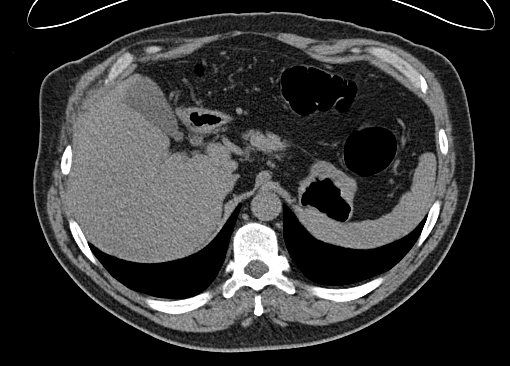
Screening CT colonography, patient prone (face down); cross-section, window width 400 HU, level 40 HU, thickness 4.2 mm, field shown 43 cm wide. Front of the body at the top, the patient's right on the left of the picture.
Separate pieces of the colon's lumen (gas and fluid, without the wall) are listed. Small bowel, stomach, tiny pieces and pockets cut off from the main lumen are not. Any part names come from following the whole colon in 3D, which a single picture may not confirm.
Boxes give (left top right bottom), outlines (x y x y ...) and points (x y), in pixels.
The slice lies about 18 cm above the iliac crests. 2 separate pieces of colon lumen.
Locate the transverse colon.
On the patient's left, outline (295 67 304 68 306 77 312 69 328 75 332 81 335 76 341 80 339 84 341 91 345 84 347 89 350 85 353 86 353 91 348 95 337 96 331 105 325 108 320 108 321 103 314 99 312 101 314 109 300 113 293 108 283 93 283 74), 2.6 cm wide, gas only.
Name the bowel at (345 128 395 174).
Descending colon near the left colic (splenic) flexure, 3.1 cm wide, gas only.